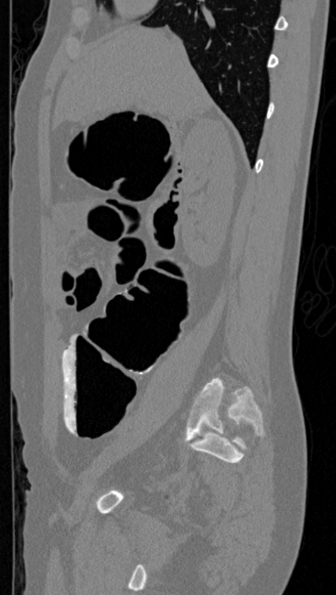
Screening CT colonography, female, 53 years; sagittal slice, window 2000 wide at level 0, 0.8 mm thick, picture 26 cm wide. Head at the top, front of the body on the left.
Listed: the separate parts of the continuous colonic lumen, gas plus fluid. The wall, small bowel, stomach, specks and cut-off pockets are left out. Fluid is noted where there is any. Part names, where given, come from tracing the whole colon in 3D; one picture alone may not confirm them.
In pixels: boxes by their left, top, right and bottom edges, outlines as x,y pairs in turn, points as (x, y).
Position: prone (face down), as the fluid layers on the anterior side.
The plane lies 5 cm right of the midline. Colon lumen: 4 pieces.
| Part | Place | Width | Content |
| --- | --- | --- | --- |
| cecum | (l=63, t=336, r=135, b=437) | 5.0 cm | 25% of it is fluid, tagged bright, near 600 HU, up to 12 mm deep, fluid at (l=63, t=336, r=78, b=433) |
| transverse colon running into the hepatic flexure | (l=68, t=112, r=170, b=200) | 4.7 cm | gas |
| ascending colon near the cecum | outline (147,269,184,282,186,313,166,349,145,369,134,370,94,342,85,329,96,318,107,316,107,305,117,295,133,301,135,297,129,291,135,287,148,294,150,291,138,282,140,273) | 5.0 cm | gas, with bright residue at its wall |
| ascending colon | (l=157, t=261, r=181, b=276) | 0.7 cm | gas |